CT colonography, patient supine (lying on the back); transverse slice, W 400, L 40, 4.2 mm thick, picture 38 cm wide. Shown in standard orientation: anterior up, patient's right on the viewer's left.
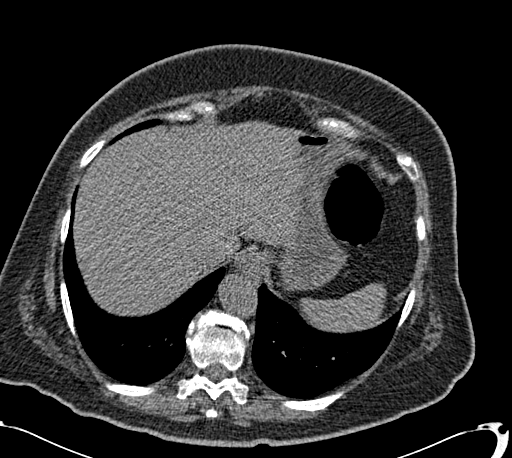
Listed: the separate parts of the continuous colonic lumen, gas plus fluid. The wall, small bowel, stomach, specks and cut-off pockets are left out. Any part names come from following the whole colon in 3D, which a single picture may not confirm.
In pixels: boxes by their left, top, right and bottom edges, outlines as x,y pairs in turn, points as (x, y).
The slice lies about 18 cm above the top of the iliac crests. The open lumen of the colon shows in one place.
1. Colonic loop, on the patient's left: (l=326, t=169, r=380, b=242); 3.9 cm wide; gas-filled, no fluid.